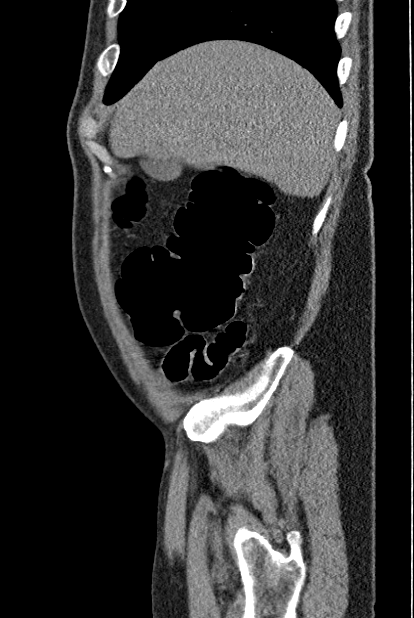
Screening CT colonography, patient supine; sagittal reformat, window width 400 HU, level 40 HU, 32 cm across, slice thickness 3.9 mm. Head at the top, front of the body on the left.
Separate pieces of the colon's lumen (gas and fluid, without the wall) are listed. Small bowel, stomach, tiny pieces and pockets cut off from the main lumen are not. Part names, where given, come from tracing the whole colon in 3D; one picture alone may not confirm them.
In pixels: boxes by their left, top, right and bottom edges, outlines as x,y pairs in turn, points as (x, y).
The plane lies 12 cm right of the midline. 2 separate pieces of colon lumen.
1. Transverse colon: outline (131,185,137,186,144,195,143,200,136,201,142,207,142,212,135,219,130,219,117,213,114,210,115,205,126,197,132,198,135,201,137,200,137,198,129,192,129,187); 1.5 cm wide; gas-filled, no fluid.
2. Ascending colon near the cecum: outline (209,171,233,171,268,188,271,201,252,199,271,212,271,229,259,244,245,240,252,247,243,252,250,267,236,274,241,289,231,315,192,329,184,311,173,308,169,315,181,334,167,344,149,344,139,338,118,298,120,281,137,291,122,267,143,248,152,263,157,247,172,260,182,259,169,240,182,236,177,214,197,204,190,197,193,181); 5.2 cm wide; gas only.